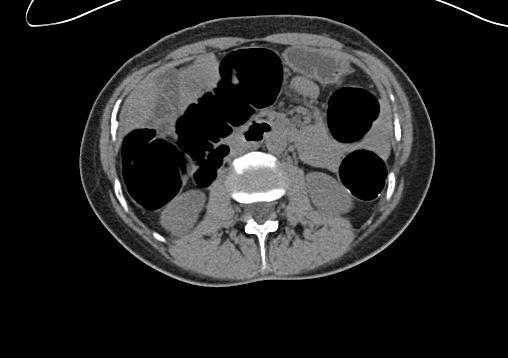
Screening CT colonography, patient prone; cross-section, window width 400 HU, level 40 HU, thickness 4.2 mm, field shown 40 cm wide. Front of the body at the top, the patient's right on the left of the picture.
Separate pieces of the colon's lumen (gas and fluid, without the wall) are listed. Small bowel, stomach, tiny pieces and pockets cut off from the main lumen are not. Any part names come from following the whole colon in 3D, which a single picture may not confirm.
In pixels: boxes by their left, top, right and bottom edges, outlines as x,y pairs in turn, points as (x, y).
Height: about 7 cm above the top of the iliac crests. Colon lumen: 6 pieces.
Ascending colon near the right colic (hepatic) flexure, on the patient's right, at outline (143,130,153,131,154,134,144,142,141,147,131,157,130,160,124,165,123,145,125,140,134,132): 1.3 cm wide, gas-filled, no fluid. Ascending colon near the right colic (hepatic) flexure, on the patient's right, at (l=124, t=141, r=179, b=207): 3.7 cm wide, filled with gas. Transverse colon running into the right colic (hepatic) flexure, near the midline, at outline (253,49,272,52,280,62,281,79,272,102,259,107,246,99,246,105,252,110,246,118,237,124,225,118,229,131,217,134,215,140,205,136,203,139,209,145,201,149,198,157,193,157,182,146,179,131,182,119,206,95,215,97,221,82,242,87,233,57,237,51): 3.3 cm wide, gas only. Transverse colon, on the patient's right, at (l=221, t=55, r=230, b=75): 0.6 cm wide, no fluid. Transverse colon, on the patient's left, at (l=329, t=89, r=377, b=141): 2.8 cm wide, gas only. Descending colon, on the patient's left, at (l=340, t=151, r=385, b=198): 3.3 cm wide, gas-filled, no fluid.